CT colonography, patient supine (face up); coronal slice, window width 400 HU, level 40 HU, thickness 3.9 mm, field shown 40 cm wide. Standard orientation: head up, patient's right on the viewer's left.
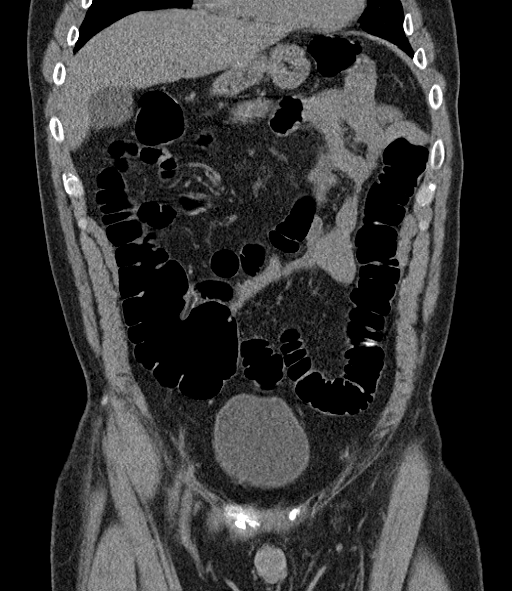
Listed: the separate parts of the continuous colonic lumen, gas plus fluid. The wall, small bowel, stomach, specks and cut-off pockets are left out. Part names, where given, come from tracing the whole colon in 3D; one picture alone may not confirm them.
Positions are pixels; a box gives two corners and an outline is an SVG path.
16 separate pieces of colon lumen.
1. Ascending colon, on the patient's right: outline M108 169L117 172L119 175L121 186L117 191L122 196L120 200L124 204V206L107 212L103 209V207L109 205L111 202H100L98 200V196L101 192L109 193L115 191L113 187L101 186L99 184L100 176L104 171Z; 1.4 cm wide; filled with gas.
2. Ascending colon, on the patient's right: x1=105 y1=214 x2=126 y2=221; 0.5 cm wide; filled with gas.
3. Ascending colon, on the patient's right: x1=108 y1=221 x2=138 y2=244; 1.5 cm wide; no fluid.
4. Cecum near the ascending colon, on the patient's right: outline M131 245H149L150 252L166 255L152 266L156 271L172 261L182 269L186 289L179 295V323L206 303L227 308L224 319L234 322L236 339L234 370L210 396L185 393L184 372L175 384L162 383L155 374L160 362L148 367L138 359L137 346L146 340L133 341L129 330L143 321L128 324L124 302L141 299L146 290L122 296L120 269L143 261L119 264L117 259V250Z; 5.0 cm wide; no fluid.
5. Hepatic flexure, on the patient's right: x1=136 y1=91 x2=181 y2=143; 2.7 cm wide; filled with gas.
6. Sigmoid colon, near the midline: x1=242 y1=341 x2=281 y2=383; 2.1 cm wide; gas only.
7. Sigmoid colon, on the patient's left: x1=282 y1=342 x2=299 y2=351; 0.5 cm wide; gas only.
8. Sigmoid colon, on the patient's left: x1=283 y1=332 x2=297 y2=340; 0.6 cm wide; filled with gas.
9. Sigmoid colon, on the patient's left: x1=285 y1=350 x2=304 y2=364; 0.6 cm wide; filled with gas.
10. Sigmoid colon, on the patient's left: x1=289 y1=358 x2=308 y2=378; 0.9 cm wide; filled with gas.
11. Sigmoid colon, on the patient's left: outline M313 374H317L325 385L329 382L332 386L336 380H341V385L345 387L347 382L352 387L357 388L361 394L369 395L370 401L366 399V406L363 408L359 406L355 411L345 409L336 412L320 408L313 404L310 398L306 401L296 390L299 384Z; 2.1 cm wide; filled with gas.
12. Left colic (splenic) flexure, on the patient's left: outline M317 38H326L329 43L336 40L349 43L354 54L351 55L346 50L343 55L344 64L341 69L332 75H325L319 70L318 61L310 48L312 42Z; 2.1 cm wide; gas only.
13. Sigmoid-descending junction, on the patient's left: outline M354 348H379L382 352L381 356H375L373 358L376 362H381V367L377 372L371 391H368L359 382L346 377H350L351 374L346 371L345 368L347 366L353 368L355 365L351 362L354 357L351 354H348V352Z; 1.9 cm wide; no fluid.
14. Descending colon near the sigmoid colon, on the patient's left: outline M368 265L397 269V279L391 282L393 290L386 301L389 308L386 312L369 307L365 309L366 312L380 316L382 320L380 328L365 323L358 324L362 330L376 336H353L351 334V324L354 322L352 314L359 305L353 300L352 295L360 288L361 280L370 282L375 279L372 275H361L362 268Z; 2.1 cm wide; filled with gas.
15. Descending colon, on the patient's left: x1=357 y1=226 x2=395 y2=261; 2.1 cm wide; gas only.
16. Descending colon, on the patient's left: outline M398 141L421 147L426 152V157H421L424 167L413 179L415 183L410 185L411 194L401 193L407 199L406 202L393 203L403 209L400 220L389 223L369 216L367 206L372 189L382 183L380 177L386 174L385 168L391 169L394 165L385 162L384 154L392 143Z; 2.3 cm wide; gas only.